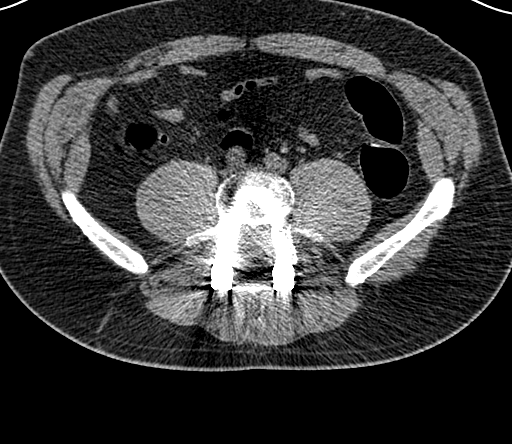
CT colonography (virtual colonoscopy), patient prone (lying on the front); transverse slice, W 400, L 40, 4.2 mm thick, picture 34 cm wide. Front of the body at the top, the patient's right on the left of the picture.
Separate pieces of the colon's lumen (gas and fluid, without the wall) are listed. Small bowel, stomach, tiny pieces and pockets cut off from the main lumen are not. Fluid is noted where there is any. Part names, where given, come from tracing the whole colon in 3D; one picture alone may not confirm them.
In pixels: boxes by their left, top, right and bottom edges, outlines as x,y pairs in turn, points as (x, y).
Height: about 1 cm below the iliac crests. Colon lumen: 3 pieces.
| Part | Side | Place | Width |
| --- | --- | --- | --- |
| cecum | on the patient's right | (l=128, t=127, r=152, b=146) | 1.2 cm |
| junction of the sigmoid and descending colon | on the patient's left | outline (359,77,382,87,395,104,401,122,401,132,396,141,373,134,364,118,365,113,356,109,351,102,347,88,353,79) | 2.3 cm |
| junction of the sigmoid and descending colon | on the patient's left | (l=361, t=148, r=407, b=195) | 2.8 cm |